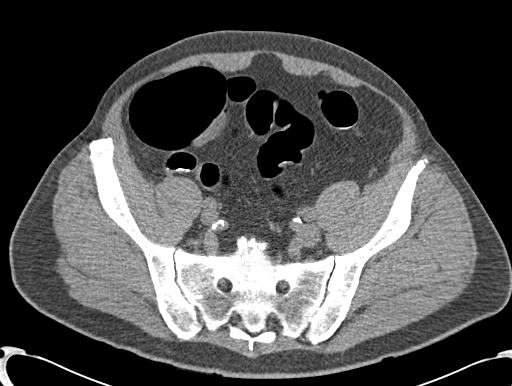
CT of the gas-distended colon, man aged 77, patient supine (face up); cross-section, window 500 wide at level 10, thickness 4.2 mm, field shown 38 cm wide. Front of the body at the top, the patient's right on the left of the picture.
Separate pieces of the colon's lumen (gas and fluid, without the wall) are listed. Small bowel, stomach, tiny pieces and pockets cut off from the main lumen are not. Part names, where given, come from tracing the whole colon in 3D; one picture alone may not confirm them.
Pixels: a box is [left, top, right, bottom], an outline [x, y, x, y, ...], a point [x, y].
Level: about 7 cm below the top of the iliac crests. 4 separate pieces of colon lumen.
1. Colonic loop, on the patient's right: [130, 68, 224, 148]; 4.9 cm wide; filled with gas.
2. Colonic loop, near the midline: [247, 92, 271, 132]; 1.9 cm wide; gas-filled, no fluid.
3. Colonic loop, near the midline: outline [282, 104, 290, 108, 297, 117, 304, 118, 310, 124, 311, 140, 297, 151, 300, 155, 299, 159, 296, 161, 290, 158, 281, 160, 275, 165, 276, 172, 267, 175, 259, 163, 261, 148, 273, 135, 284, 133, 294, 123, 292, 119, 285, 123, 278, 122, 277, 112]; 2.0 cm wide; gas only.
4. Colonic loop, on the patient's left: [323, 92, 356, 125]; 2.1 cm wide; no fluid.